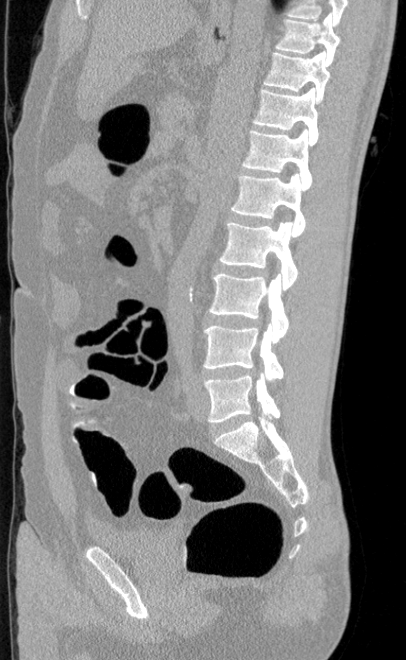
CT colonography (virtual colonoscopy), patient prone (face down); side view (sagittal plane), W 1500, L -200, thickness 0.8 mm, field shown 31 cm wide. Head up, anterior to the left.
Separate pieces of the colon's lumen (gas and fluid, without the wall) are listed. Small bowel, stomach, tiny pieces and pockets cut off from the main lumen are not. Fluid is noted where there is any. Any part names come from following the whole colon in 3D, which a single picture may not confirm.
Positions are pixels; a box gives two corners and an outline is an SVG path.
The plane lies 1 cm left of the midline. The open lumen of the colon shows in 7 places.
1. Sigmoid colon: x1=69 y1=376 x2=108 y2=399; 1.6 cm wide; fluid fills about 10%, contrast-tagged, about 480 HU, up to 7 mm deep, fluid at x1=69 y1=385 x2=77 y2=397.
2. Sigmoid colon: outline M78 430L95 431L116 441L135 470L127 509L122 515L113 513L105 494L98 488L96 473L88 467L75 435Z; 2.8 cm wide; gas-filled; some tagged residue lies along the wall.
3. Transverse colon: x1=99 y1=104 x2=148 y2=163; 3.5 cm wide.
4. Transverse colon: x1=110 y1=164 x2=123 y2=175; 0.6 cm wide.
5. Rectosigmoid region: x1=139 y1=472 x2=179 y2=518; 2.7 cm wide.
6. Rectosigmoid region: outline M183 448L203 453L214 462L226 466L240 477L243 488L227 499H195L191 496L194 487L188 482H179L169 464L170 457Z; 2.9 cm wide.
7. Rectum: x1=182 y1=503 x2=281 y2=576; 5.4 cm wide; under 5% fluid, tagged (200 HU), up to 5 mm deep, fluid at x1=182 y1=549 x2=187 y2=564.